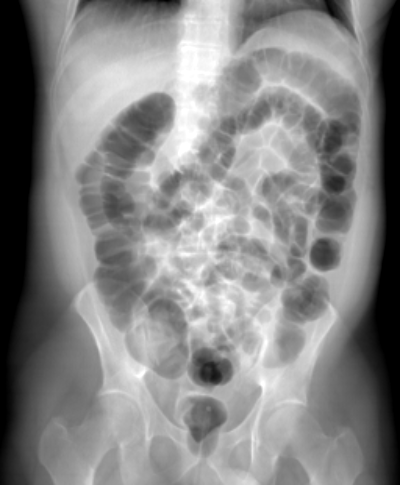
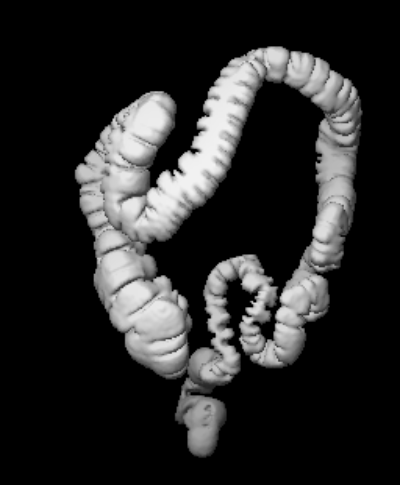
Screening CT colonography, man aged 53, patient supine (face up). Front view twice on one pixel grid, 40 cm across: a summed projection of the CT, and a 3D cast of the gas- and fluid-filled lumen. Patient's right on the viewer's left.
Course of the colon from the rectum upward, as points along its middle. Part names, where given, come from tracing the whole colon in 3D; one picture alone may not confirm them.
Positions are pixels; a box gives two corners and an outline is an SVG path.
Rectum: (x=194, y=447) -> (x=206, y=418) -> (x=192, y=412) -> (x=186, y=396).
Rectosigmoid region: (x=186, y=396) -> (x=203, y=377) -> (x=207, y=366).
Sigmoid colon: (x=207, y=366) -> (x=215, y=369) -> (x=225, y=367) -> (x=219, y=334) -> (x=212, y=295) -> (x=234, y=267) -> (x=254, y=276) -> (x=259, y=308) -> (x=252, y=340) -> (x=266, y=359) -> (x=289, y=342) -> (x=290, y=308) -> (x=316, y=291).
Junction of the sigmoid and descending colon: (x=316, y=291) -> (x=307, y=308) -> (x=295, y=294) -> (x=304, y=279).
Descending colon: (x=304, y=279) -> (x=319, y=254) -> (x=324, y=258) -> (x=328, y=231) -> (x=335, y=212) -> (x=335, y=185) -> (x=336, y=150) -> (x=341, y=121) -> (x=327, y=93) -> (x=321, y=89).
Splenic flexure: (x=321, y=89) -> (x=288, y=68) -> (x=252, y=68).
Transverse colon: (x=252, y=68) -> (x=235, y=94) -> (x=222, y=129) -> (x=208, y=166) -> (x=179, y=193) -> (x=159, y=221) -> (x=126, y=207) -> (x=127, y=169) -> (x=140, y=137) -> (x=158, y=109).
Right colic (hepatic) flexure: (x=158, y=109) -> (x=143, y=117) -> (x=122, y=138).
Ascending colon: (x=122, y=138) -> (x=102, y=170) -> (x=104, y=209) -> (x=118, y=242) -> (x=121, y=276) -> (x=140, y=303) -> (x=149, y=305).
Upper cecum or lowest ascending colon: (x=149, y=305) -> (x=163, y=338).
Cecum: (x=163, y=338) -> (x=162, y=349) -> (x=158, y=342).
Length along the centre, lowest rectum to cecum: 191 cm. Lumen volume: 1,800 mL gas, 120 mL fluid. Widest in the ascending colon, 4.6 cm. Above the top of the iliac crests, the splenic flexure rises 21 cm and the hepatic flexure 16 cm.